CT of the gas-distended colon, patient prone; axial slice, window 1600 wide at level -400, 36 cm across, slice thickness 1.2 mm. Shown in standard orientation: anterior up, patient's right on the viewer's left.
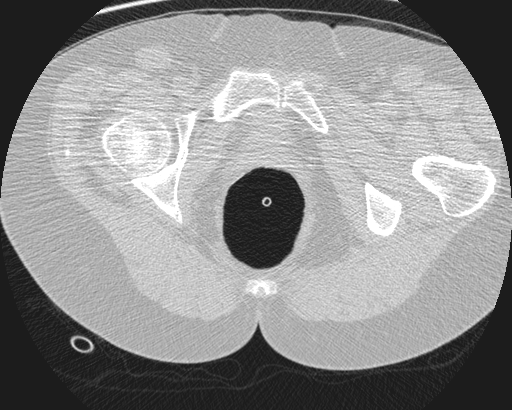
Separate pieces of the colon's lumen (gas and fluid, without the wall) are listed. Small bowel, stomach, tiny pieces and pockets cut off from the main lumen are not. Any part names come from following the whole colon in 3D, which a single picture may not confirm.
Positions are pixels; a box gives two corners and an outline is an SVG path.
The slice lies about 16 cm below the top of the iliac crests. The open lumen of the colon shows in one place.
| Part | Side | Place | Width | Content |
| --- | --- | --- | --- | --- |
| rectum | near the midline | x1=224 y1=168 x2=303 y2=267 | 5.4 cm | gas only |